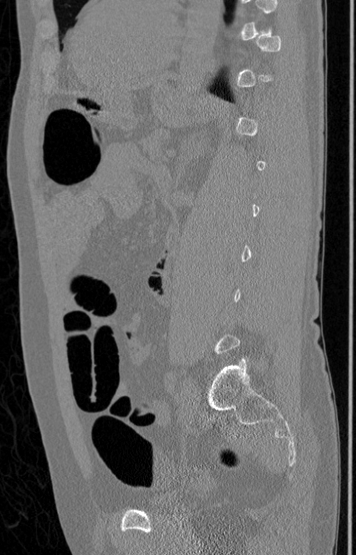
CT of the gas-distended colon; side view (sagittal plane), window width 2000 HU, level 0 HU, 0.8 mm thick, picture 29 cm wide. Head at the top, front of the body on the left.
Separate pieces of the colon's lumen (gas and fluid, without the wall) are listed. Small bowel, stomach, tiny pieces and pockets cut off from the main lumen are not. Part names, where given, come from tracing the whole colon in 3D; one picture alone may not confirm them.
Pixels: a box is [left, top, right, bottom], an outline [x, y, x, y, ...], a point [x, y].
Patient supine (lying on the back): fluid settles along the back wall.
The plane lies 3 cm left of the midline. The open lumen of the colon shows in 4 places.
1. Colon: [43, 109, 99, 184]; 4.4 cm wide; gas only.
2. Colon: [71, 276, 115, 315]; 2.4 cm wide; no fluid.
3. Colon: outline [101, 416, 121, 421, 150, 444, 151, 465, 163, 471, 159, 474, 169, 483, 168, 486, 132, 485, 116, 476, 93, 442, 92, 430]; 3.7 cm wide; 10% of it is fluid, not tagged, about 40 HU, up to 16 mm deep, fluid at [150, 466, 169, 487].
4. Colon: [222, 452, 235, 465]; 0.7 cm wide; gas only.